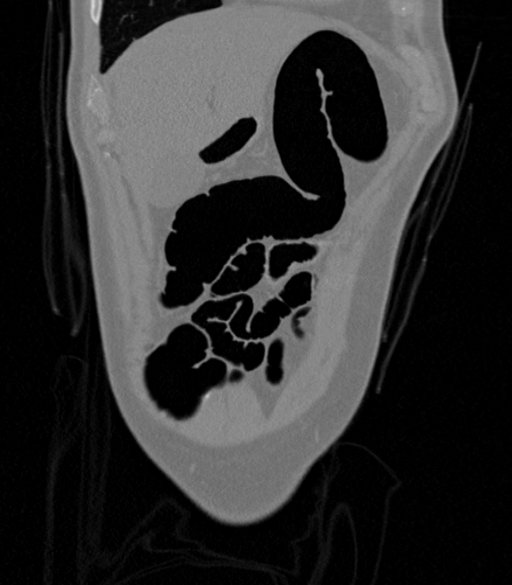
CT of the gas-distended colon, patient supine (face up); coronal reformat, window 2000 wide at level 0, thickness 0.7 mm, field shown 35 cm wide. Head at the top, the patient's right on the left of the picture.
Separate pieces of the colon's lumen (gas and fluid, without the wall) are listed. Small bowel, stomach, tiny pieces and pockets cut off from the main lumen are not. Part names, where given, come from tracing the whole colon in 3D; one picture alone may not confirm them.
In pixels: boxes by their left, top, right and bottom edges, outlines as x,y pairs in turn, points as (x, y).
Colon lumen: 2 pieces.
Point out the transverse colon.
Across the midline, outline (322,30,352,41,365,56,385,119,383,150,363,160,337,144,326,111,333,91,325,89,317,67,319,111,345,194,338,220,307,237,247,236,217,275,201,283,196,298,166,306,167,276,177,269,165,246,185,202,209,196,220,184,262,176,279,177,306,200,320,198,286,171,273,119,283,64), 4.5 cm wide, filled with gas.
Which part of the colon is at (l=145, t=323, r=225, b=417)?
Upper cecum or lowest ascending colon, 3.4 cm wide, filled with gas.